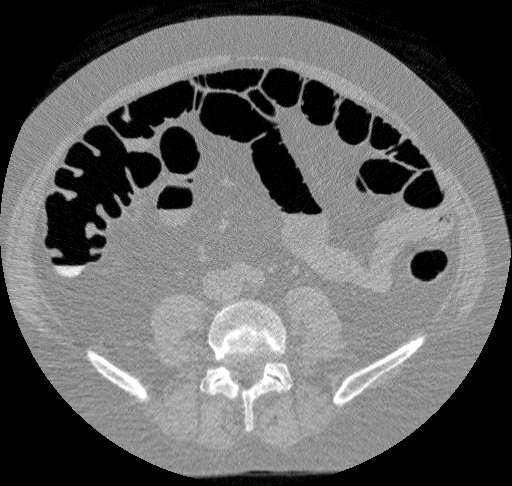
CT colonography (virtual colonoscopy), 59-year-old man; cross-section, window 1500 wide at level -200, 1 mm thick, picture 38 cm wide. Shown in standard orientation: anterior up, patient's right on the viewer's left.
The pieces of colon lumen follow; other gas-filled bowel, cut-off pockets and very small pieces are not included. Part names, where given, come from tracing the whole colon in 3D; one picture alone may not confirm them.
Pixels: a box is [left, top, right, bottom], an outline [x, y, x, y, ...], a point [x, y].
The fluid lies against the posterior wall of the bowel, so the patient is supine.
Level: about 1 cm below the iliac crests. Colon lumen: 2 pieces.
1. Colon, on the patient's right: outline [99, 125, 109, 128, 126, 153, 151, 154, 160, 169, 140, 187, 123, 167, 132, 190, 126, 192, 128, 204, 113, 192, 120, 210, 114, 217, 102, 203, 95, 205, 105, 227, 89, 220, 84, 236, 104, 238, 102, 246, 87, 249, 99, 256, 82, 261, 78, 273, 64, 275, 53, 261, 63, 259, 63, 252, 45, 241, 47, 198, 78, 196, 56, 184, 56, 173, 84, 174, 65, 160, 77, 143, 101, 155, 84, 138]; 2.9 cm wide; under 5% fluid, contrast-tagged, about 380 HU, up to 9 mm deep, fluid at [55, 264, 84, 275].
2. Colon, on the patient's left: [411, 251, 446, 280]; 2.0 cm wide; gas-filled, no fluid.